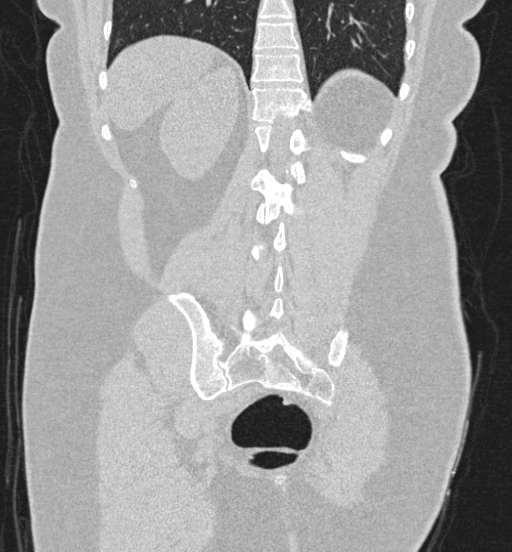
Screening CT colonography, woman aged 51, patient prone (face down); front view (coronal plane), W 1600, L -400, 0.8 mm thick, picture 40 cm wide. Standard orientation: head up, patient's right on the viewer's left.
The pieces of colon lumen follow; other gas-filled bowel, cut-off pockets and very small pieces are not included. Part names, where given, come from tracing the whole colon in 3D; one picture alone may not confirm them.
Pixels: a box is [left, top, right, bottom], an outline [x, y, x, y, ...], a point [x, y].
2 separate pieces of colon lumen.
1. Upper rectum or lowest sigmoid colon, near the midline: [232, 395, 310, 450]; 3.6 cm wide; gas only.
2. Rectum near the sigmoid colon, near the midline: [252, 452, 296, 467]; 1.2 cm wide; no fluid.